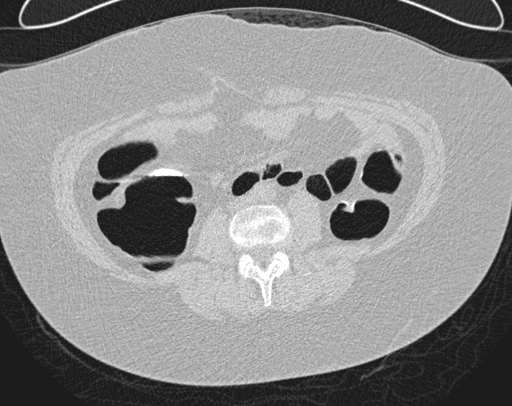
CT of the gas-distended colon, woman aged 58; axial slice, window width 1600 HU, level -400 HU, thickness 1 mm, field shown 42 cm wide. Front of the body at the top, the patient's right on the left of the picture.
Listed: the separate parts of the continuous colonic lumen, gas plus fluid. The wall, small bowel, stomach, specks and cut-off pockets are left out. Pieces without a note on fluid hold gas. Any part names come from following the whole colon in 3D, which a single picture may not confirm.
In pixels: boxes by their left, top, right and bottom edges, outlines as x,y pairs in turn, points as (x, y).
The fluid lies against the front wall of the bowel, so the patient is prone (face down).
Level: about 4 cm above the iliac crests. The open lumen of the colon shows in 5 places.
Colonic loop, on the patient's right, at (l=97, t=169, r=195, b=256): 5.3 cm wide, fluid fills about 5%, tagged bright, near 830 HU, up to 8 mm deep, fluid at (l=147, t=169, r=184, b=178). Colonic loop, on the patient's right, at outline (132,143,135,145,141,143,151,144,156,153,153,157,144,160,128,173,113,178,103,177,98,168,100,158,111,149,124,147): 2.3 cm wide. Colonic loop, on the patient's right, at (l=144, t=262, r=171, b=270): 0.6 cm wide. Colonic loop, on the patient's left, at (l=330, t=200, r=388, b=239): 2.7 cm wide, gas, with bright residue at its wall. Colonic loop, on the patient's left, at (l=362, t=152, r=400, b=192): 2.5 cm wide.